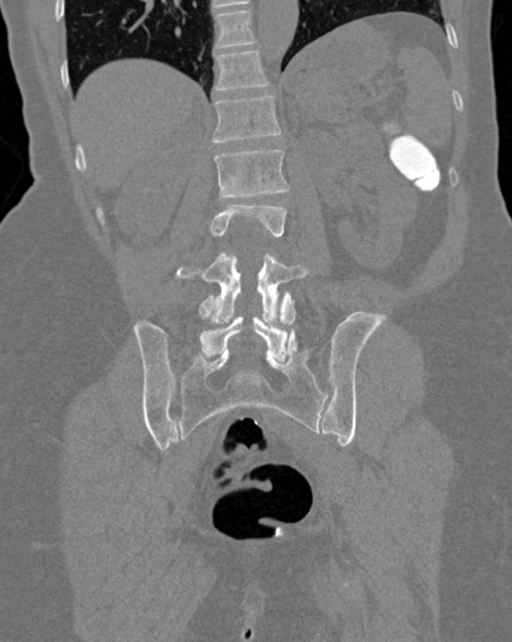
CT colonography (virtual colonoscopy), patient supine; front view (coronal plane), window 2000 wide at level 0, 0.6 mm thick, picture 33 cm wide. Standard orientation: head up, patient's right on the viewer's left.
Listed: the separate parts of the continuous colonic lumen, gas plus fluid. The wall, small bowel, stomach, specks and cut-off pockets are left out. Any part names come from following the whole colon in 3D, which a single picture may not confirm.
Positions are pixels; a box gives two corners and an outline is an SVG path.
3 separate pieces of colon lumen.
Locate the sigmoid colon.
Near the midline, outline M244 418H250L254 424L260 428L264 446L260 447L258 442H252L248 447L241 441H236L233 447L226 446L227 442H233L235 439L233 436H228L230 427L237 421H242Z, 1.4 cm wide, filled with gas.
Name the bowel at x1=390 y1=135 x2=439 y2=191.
Descending colon, 2.2 cm wide, fluid-filled, almost no gas, contrast-tagged, about 970 HU.
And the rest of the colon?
Rectum near the sigmoid colon, near the midline, outline M266 465L290 467L304 478L311 493L308 510L296 521L259 517L256 521L259 525L273 528L271 536L238 539L219 530L214 524L213 512L221 498L252 488L262 492L273 489L269 477L261 480L250 476L253 470Z, 2.7 cm wide, gas only.